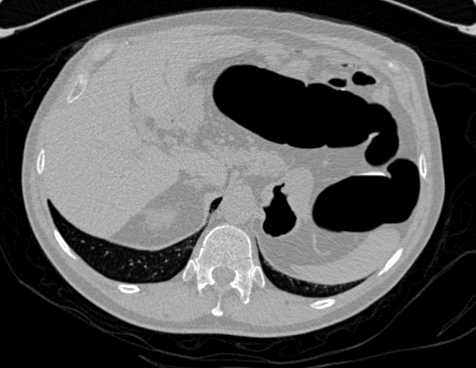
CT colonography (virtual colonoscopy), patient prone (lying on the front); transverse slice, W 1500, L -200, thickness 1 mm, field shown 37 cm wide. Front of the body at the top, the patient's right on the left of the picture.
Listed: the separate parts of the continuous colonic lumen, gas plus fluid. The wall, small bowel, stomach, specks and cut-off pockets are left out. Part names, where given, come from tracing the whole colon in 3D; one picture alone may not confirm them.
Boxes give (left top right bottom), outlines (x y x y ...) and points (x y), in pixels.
Level: about 15 cm above the iliac crests. 2 separate pieces of colon lumen.
1. Colon, on the patient's left: outline (243 65 298 80 306 88 322 84 349 92 367 104 382 106 395 124 395 152 380 164 367 160 365 153 380 133 377 130 354 145 325 143 300 147 267 139 245 127 221 111 213 95 220 75 230 67); 5.1 cm wide; no fluid.
2. Colon, on the patient's left: (313 159 419 231); 4.3 cm wide; gas, with bright residue at its wall.
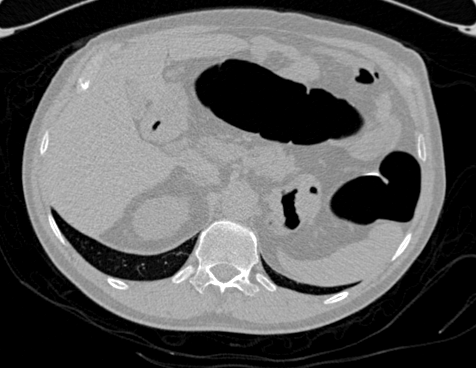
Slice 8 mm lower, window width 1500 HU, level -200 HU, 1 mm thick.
The open lumen of the colon shows in 2 places.
1. Colon, on the patient's left: outline (227 60 256 64 303 85 307 95 312 89 321 89 344 100 358 114 359 127 348 135 303 144 291 139 285 142 266 138 258 131 231 124 205 105 196 90 196 81 204 71 220 67); 5.0 cm wide; gas-filled, no fluid.
2. Colon, on the patient's left: (331 152 419 223); 3.6 cm wide; gas, with bright residue at its wall.
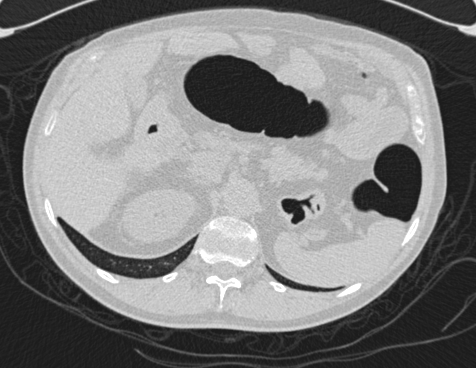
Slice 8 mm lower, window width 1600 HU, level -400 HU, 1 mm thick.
The open lumen of the colon shows in 2 places.
1. Colon, near the midline: outline (218 55 252 62 277 82 301 92 308 104 319 102 326 113 324 126 311 134 270 136 264 128 241 130 197 109 185 91 186 76 201 60); 5.2 cm wide; gas-filled, no fluid.
2. Colon, on the patient's left: (353 145 420 220); 3.4 cm wide; gas-filled, no fluid.